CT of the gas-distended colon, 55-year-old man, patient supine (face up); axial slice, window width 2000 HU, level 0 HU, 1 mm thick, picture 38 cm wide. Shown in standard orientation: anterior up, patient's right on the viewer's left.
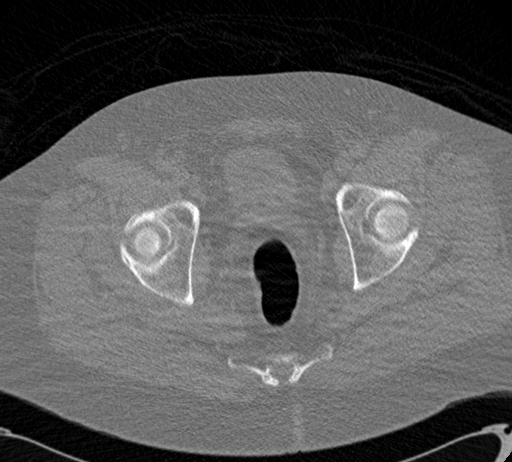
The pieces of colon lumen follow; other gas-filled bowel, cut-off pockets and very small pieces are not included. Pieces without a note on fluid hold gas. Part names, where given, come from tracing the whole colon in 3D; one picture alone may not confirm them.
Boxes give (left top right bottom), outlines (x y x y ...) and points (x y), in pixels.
Level: about 13 cm below the iliac crests. One piece of colon lumen.
Rectum, near the midline, at (254 243 297 323): 2.8 cm wide.